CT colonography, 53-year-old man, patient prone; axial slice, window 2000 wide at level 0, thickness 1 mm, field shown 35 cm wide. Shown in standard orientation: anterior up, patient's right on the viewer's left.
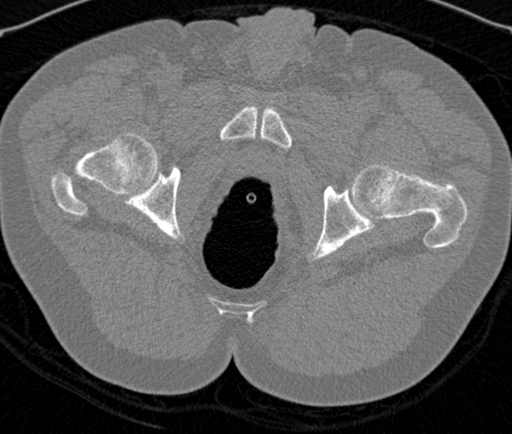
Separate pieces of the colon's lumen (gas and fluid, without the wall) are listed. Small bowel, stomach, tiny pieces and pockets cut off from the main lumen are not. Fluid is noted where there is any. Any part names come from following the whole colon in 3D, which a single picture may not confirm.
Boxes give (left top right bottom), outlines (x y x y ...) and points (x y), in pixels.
Level: about 16 cm below the iliac crests. One piece of colon lumen.
Rectum, near the midline, at (203 178 276 288): 4.6 cm wide.